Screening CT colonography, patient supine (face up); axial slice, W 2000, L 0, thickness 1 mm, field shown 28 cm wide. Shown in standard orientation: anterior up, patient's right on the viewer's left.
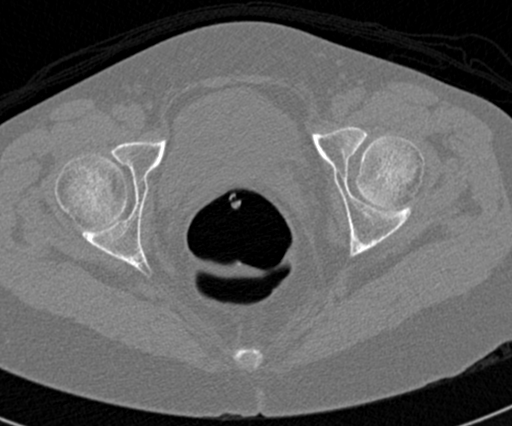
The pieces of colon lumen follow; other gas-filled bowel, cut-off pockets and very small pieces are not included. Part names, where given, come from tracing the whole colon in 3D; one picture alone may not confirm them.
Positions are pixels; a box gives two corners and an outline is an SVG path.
Level: about 12 cm below the iliac crests. 2 separate pieces of colon lumen.
Rectum, near the midline, at x1=188 y1=190 x2=290 y2=268: 3.3 cm wide, filled with gas. Rectum near the sigmoid colon, near the midline, at outline M283 269H287L288 272L271 288L270 292L262 298L252 301L221 300L205 293L198 284L199 276L203 275L224 280H261L272 272Z: 1.3 cm wide, gas-filled, no fluid.